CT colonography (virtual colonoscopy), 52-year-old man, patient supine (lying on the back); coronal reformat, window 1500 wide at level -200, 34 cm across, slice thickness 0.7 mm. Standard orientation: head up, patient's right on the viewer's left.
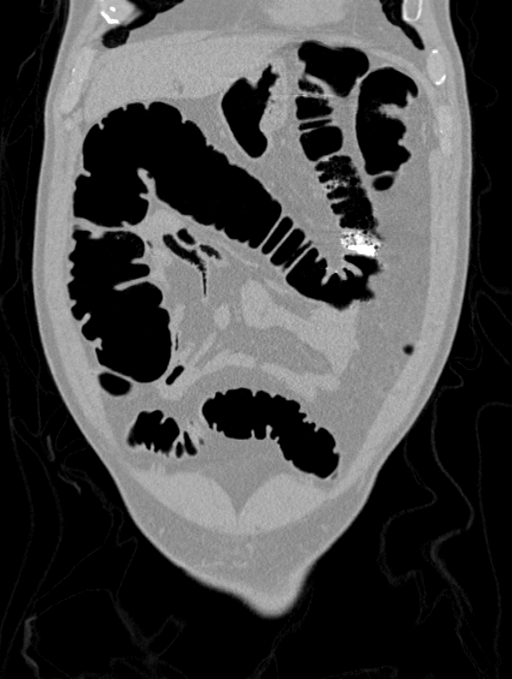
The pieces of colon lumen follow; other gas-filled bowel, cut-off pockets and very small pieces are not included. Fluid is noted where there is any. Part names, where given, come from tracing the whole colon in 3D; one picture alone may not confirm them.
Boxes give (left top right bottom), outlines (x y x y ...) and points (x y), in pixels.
Colon lumen: 15 pieces.
1. Stretch from the ascending colon to the cecum, on the patient's right: (68 231 170 381); 4.5 cm wide.
2. Stretch from the transverse colon to the ascending colon, on the patient's right: outline (153 102 177 109 182 124 194 124 207 147 257 180 279 204 277 219 256 247 172 207 141 166 136 174 146 191 138 196 147 206 137 223 107 226 75 215 76 180 91 176 83 153 89 131 96 124 102 130 102 120 115 109 140 103 147 111); 4.6 cm wide.
3. Cecum, on the patient's right: (100 374 129 394); 1.2 cm wide.
4. Sigmoid colon, on the patient's right: (129 411 178 451); 1.7 cm wide.
5. Sigmoid colon, on the patient's right: (184 433 195 453); 0.5 cm wide.
6. Sigmoid colon, across the midline: outline (239 388 249 389 252 397 261 391 270 398 279 395 295 401 299 405 297 411 305 415 303 423 313 423 315 433 322 428 331 435 331 451 337 454 333 470 319 476 299 468 284 456 280 437 272 438 273 427 269 423 264 427 263 438 257 438 253 428 247 438 234 438 218 430 214 421 210 427 203 414 205 403 214 399 216 393 225 395); 2.9 cm wide.
7. Transverse colon, near the midline: outline (285 218 288 218 291 221 289 229 283 234 279 241 267 253 264 253 262 250 263 246 268 241 280 224 280 222); 0.7 cm wide.
8. Transverse colon, near the midline: outline (294 230 299 230 303 234 303 238 297 246 297 250 309 244 300 254 295 257 295 259 288 266 285 267 285 264 287 262 286 260 281 263 277 263 276 265 271 261 271 258); 1.2 cm wide.
9. Transverse colon, on the patient's left: outline (333 156 348 157 359 180 354 186 369 202 372 227 382 242 375 251 377 269 365 282 371 296 341 307 304 295 286 278 312 249 313 261 323 258 326 264 321 286 335 273 347 280 343 268 363 275 345 260 356 252 343 234 367 228 340 224 345 214 331 206 350 197 329 197 336 189 327 186 340 174 322 182 325 172 316 167); 2.0 cm wide; about 15% fluid, tagged (430 HU), fluid at (343 232 382 259).
10. Transverse colon, on the patient's left: (296 96 330 118); 1.3 cm wide.
11. Transverse colon, on the patient's left: outline (306 42 313 42 332 50 339 50 339 48 357 50 366 56 367 69 363 74 355 77 348 93 341 95 343 94 336 92 323 78 305 71 306 61 300 58 299 49); 2.5 cm wide.
12. Transverse colon, on the patient's left: (299 81 321 92); 0.5 cm wide.
13. Transverse colon, on the patient's left: (300 120 341 160); 1.8 cm wide.
14. Descending colon running into the splenic flexure, on the patient's left: outline (385 69 410 78 416 88 415 95 406 90 403 106 381 102 373 109 384 114 385 118 399 120 404 126 396 143 409 155 396 170 369 173 357 137 359 96 364 79 372 72); 2.6 cm wide.
15. Descending colon, on the patient's left: (374 177 392 189); 0.8 cm wide.